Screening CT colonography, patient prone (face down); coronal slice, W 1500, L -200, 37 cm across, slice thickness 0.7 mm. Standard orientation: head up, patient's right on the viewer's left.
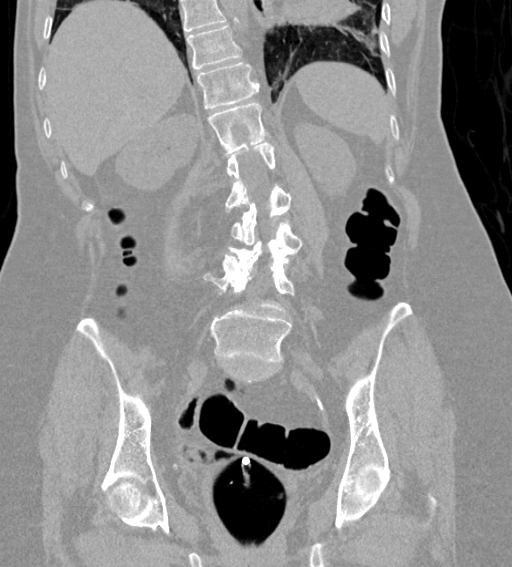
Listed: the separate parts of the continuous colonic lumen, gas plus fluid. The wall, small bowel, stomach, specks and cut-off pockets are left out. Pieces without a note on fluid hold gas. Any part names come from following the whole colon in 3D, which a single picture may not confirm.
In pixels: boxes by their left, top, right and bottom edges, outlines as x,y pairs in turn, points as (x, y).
Colon lumen: 6 pieces.
1. Right colic (hepatic) flexure, on the patient's right: (l=109, t=210, r=122, b=222); 0.7 cm wide.
2. Ascending colon near the right colic (hepatic) flexure, on the patient's right: (l=122, t=238, r=133, b=247); 0.7 cm wide.
3. Sigmoid colon, near the midline: (l=200, t=395, r=243, b=446); 2.9 cm wide.
4. Rectum, near the midline: (l=214, t=458, r=284, b=542); 3.7 cm wide; gas-filled; some tagged residue lies along the wall.
5. Sigmoid colon, on the patient's left: outline (249,421,256,421,258,429,266,423,279,425,284,429,285,439,290,431,297,429,323,432,329,440,328,451,321,459,293,469,282,462,274,462,245,449,238,449); 2.6 cm wide.
6. Descending colon, on the patient's left: outline (369,189,380,193,399,219,396,226,388,218,382,220,386,227,396,232,393,243,384,251,389,258,387,274,373,280,382,290,381,295,375,298,355,295,350,290,357,278,345,264,348,250,358,245,346,232,348,219,355,213,369,214,363,209); 2.7 cm wide.